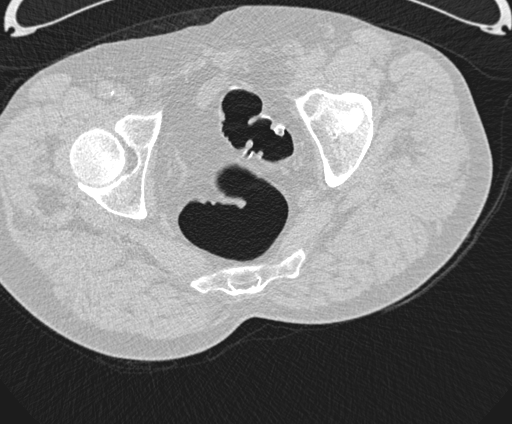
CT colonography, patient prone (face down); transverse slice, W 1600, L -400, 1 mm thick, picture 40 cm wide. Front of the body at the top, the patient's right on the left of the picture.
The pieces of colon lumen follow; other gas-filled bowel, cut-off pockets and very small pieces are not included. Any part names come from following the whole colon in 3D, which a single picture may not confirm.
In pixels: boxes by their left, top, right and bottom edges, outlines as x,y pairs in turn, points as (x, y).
The slice lies about 13 cm below the iliac crests. Colon lumen: 2 pieces.
1. Rectum near the sigmoid colon, near the midline: outline (233,168,273,187,287,206,285,221,276,237,263,252,250,259,229,258,199,247,185,236,179,224,181,212,192,202,234,205,239,209,247,204,242,196,227,195,218,182,225,169); 4.0 cm wide; gas-filled, no fluid.
2. Sigmoid colon, near the midline: outline (237,90,255,95,261,102,260,111,248,118,247,125,251,126,259,120,268,120,269,129,277,136,282,137,285,130,292,144,289,155,271,160,262,157,264,152,261,149,256,152,252,149,248,153,254,144,251,138,237,148,232,144,223,130,226,117,222,102,228,93); 2.3 cm wide; gas-filled; some tagged residue lies along the wall.